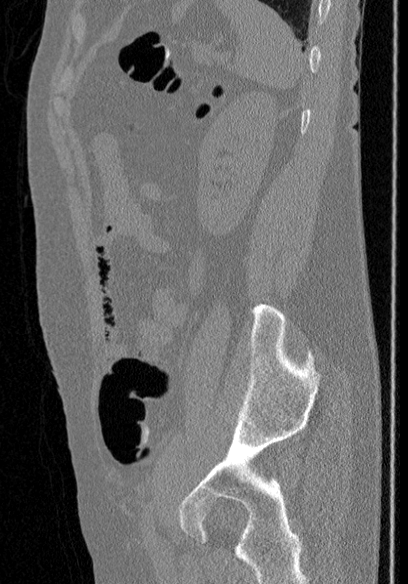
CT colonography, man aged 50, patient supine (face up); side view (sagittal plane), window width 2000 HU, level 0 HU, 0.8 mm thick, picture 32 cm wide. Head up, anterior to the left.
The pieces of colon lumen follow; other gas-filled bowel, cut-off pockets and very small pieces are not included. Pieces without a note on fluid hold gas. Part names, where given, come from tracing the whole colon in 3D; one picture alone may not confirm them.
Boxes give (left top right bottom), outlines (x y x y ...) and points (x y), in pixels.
The plane lies 8 cm left of the midline. The open lumen of the colon shows in 5 places.
1. Loop of colon: outline (122 359 135 359 155 367 166 376 166 389 159 396 142 398 135 389 130 389 126 395 141 402 144 409 143 418 135 421 140 429 139 442 134 447 137 449 135 460 127 463 117 459 106 445 99 414 104 377 113 374 113 366); 2.9 cm wide.
2. Loop of colon: (119 32 164 81); 2.3 cm wide; gas, with bright residue at its wall.
3. Loop of colon: outline (169 67 174 73 174 76 166 83 162 89 159 90 157 87 156 89 154 87 154 81 166 68 167 69); 0.9 cm wide.
4. Loop of colon: (168 79 179 91); 0.5 cm wide.
5. Loop of colon: (196 105 208 117); 0.6 cm wide.